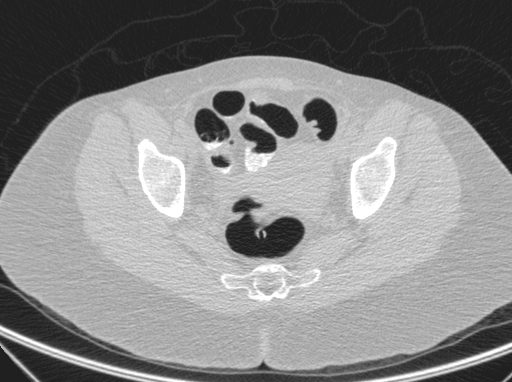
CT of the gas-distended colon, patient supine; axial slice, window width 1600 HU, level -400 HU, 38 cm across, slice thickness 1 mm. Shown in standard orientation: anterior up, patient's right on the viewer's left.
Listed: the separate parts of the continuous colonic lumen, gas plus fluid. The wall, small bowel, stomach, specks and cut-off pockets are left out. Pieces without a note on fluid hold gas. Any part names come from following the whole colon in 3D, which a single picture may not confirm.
Pixels: a box is [left, top, right, bottom], an outline [x, y, x, y, ...], a point [x, y].
The slice lies about 9 cm below the top of the iliac crests. The open lumen of the colon shows in 3 places.
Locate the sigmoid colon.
On the patient's left, outline [314, 100, 324, 101, 330, 106, 334, 113, 334, 130, 327, 139, 320, 138, 318, 135, 322, 131, 317, 126, 318, 121, 315, 118, 307, 120, 304, 114, 306, 106], 1.4 cm wide.
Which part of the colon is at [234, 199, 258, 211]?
Rectosigmoid region, 0.8 cm wide.
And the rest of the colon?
Rectosigmoid region, near the midline, [226, 214, 303, 256], 2.3 cm wide.